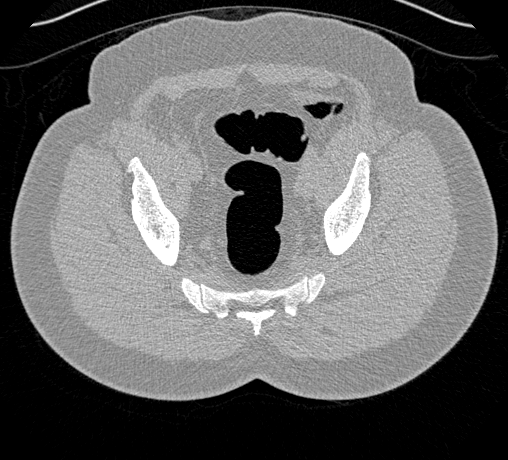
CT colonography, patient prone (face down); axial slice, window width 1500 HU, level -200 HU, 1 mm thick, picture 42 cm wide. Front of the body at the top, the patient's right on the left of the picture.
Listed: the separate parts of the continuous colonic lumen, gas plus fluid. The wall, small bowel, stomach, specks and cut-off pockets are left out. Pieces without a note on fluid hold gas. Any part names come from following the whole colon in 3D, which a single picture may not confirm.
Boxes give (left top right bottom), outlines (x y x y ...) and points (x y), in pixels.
The slice lies about 10 cm below the top of the iliac crests. The open lumen of the colon shows in 2 places.
Sigmoid colon, across the midline, at (215 110 307 161): 3.1 cm wide. Rectum near the sigmoid colon, near the midline, at (225 161 282 274): 4.2 cm wide.